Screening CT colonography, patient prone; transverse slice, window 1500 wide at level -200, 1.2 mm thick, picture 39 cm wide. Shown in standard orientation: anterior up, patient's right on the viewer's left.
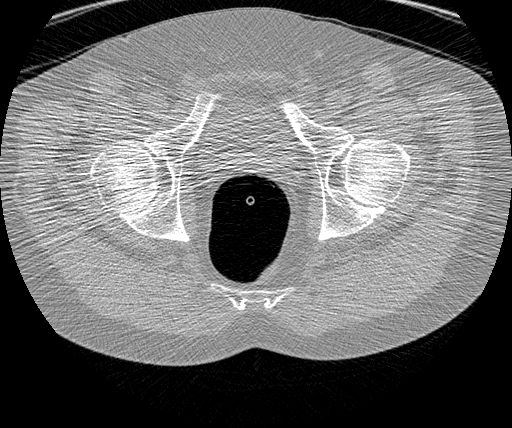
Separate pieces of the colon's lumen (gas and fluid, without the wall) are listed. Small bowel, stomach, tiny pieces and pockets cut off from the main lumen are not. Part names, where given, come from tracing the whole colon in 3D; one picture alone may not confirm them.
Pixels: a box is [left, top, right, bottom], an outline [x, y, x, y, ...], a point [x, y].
The slice lies about 15 cm below the iliac crests. One piece of colon lumen.
1. Colonic loop, near the midline: [209, 176, 289, 282]; 5.7 cm wide; gas, with bright residue at its wall.
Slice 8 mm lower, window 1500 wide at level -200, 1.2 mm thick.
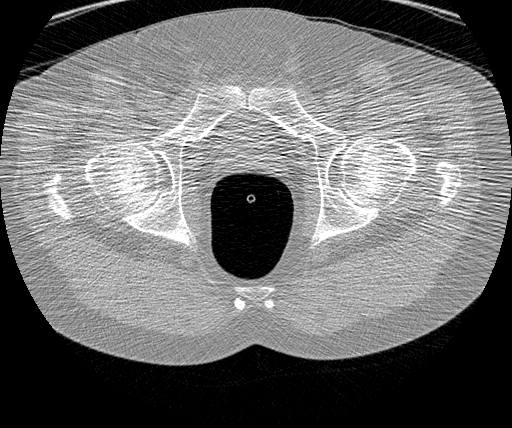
Colon lumen: one piece.
1. Rectum, near the midline: [211, 174, 292, 278]; 6.1 cm wide; gas-filled; some tagged residue lies along the wall.
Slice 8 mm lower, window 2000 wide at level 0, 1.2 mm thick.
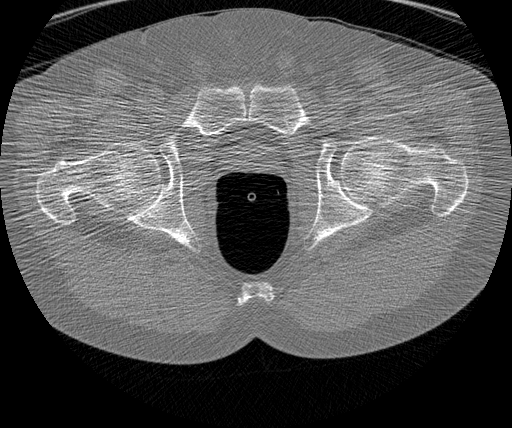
One piece of colon lumen.
1. Rectum, near the midline: [216, 172, 288, 273]; 5.4 cm wide; gas-filled; some tagged residue lies along the wall.